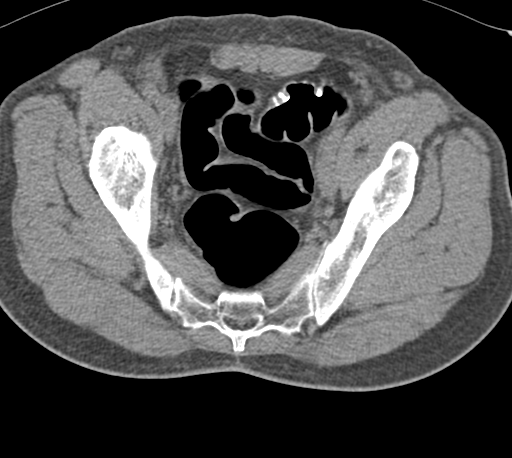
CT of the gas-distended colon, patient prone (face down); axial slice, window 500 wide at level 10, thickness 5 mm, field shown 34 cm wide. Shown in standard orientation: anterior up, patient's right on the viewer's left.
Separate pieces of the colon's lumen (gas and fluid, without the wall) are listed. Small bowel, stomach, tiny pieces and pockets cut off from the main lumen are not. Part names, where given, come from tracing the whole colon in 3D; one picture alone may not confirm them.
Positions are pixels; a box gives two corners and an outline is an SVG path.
Level: about 10 cm below the top of the iliac crests. Colon lumen: 2 pieces.
1. Rectum near the sigmoid colon, near the midline: outline M203 197H222L231 202L236 209L226 217L232 224L255 212L275 215L294 231L295 243L260 277L247 283L225 279L207 259L206 250L185 223L190 210Z; 3.9 cm wide; gas-filled, no fluid.
2. Sigmoid colon, on the patient's left: outline M297 85L311 87V93L316 98L322 97L326 91L335 97L336 104L329 120L316 128L315 116L311 109H307L305 118L308 130L300 138H291L285 127L281 129L279 137L266 133L264 118L270 111L288 102L292 97L288 88Z; 1.8 cm wide; gas-filled; some tagged residue lies along the wall.
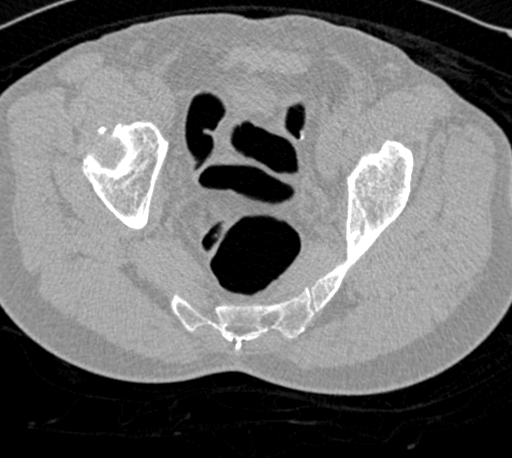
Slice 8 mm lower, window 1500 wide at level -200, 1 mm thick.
3 separate pieces of colon lumen.
1. Rectosigmoid region: x1=203 y1=225 x2=217 y2=248; 0.6 cm wide; filled with gas.
2. Rectum near the sigmoid colon, near the midline: x1=211 y1=216 x2=299 y2=293; 4.3 cm wide; filled with gas.
3. Sigmoid colon, near the midline: x1=286 y1=105 x2=303 y2=137; 1.0 cm wide; filled with gas.
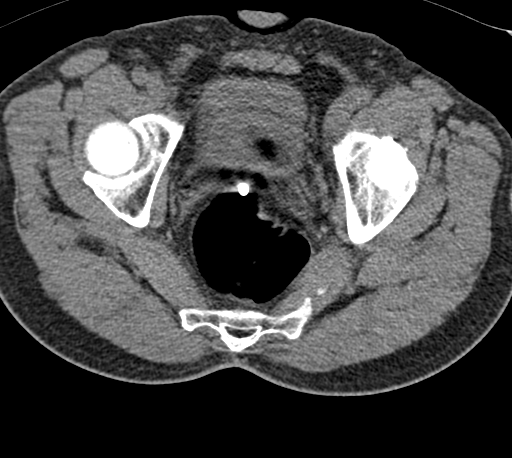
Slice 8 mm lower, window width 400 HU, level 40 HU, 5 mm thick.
Colon lumen: 2 pieces.
1. Rectum, near the midline: outline M239 198L244 199L242 204L246 206L251 218L262 225L253 233L255 238L251 240L254 244L251 240L245 241L235 260L228 265L229 270L223 280L215 282L204 268L198 253L199 228L218 205Z; 3.0 cm wide; no fluid.
2. Rectum, near the midline: outline M296 239L303 240L307 245L308 252L305 260L277 290L262 299H255L251 287L252 276L264 253L278 242Z; 2.3 cm wide; filled with gas.